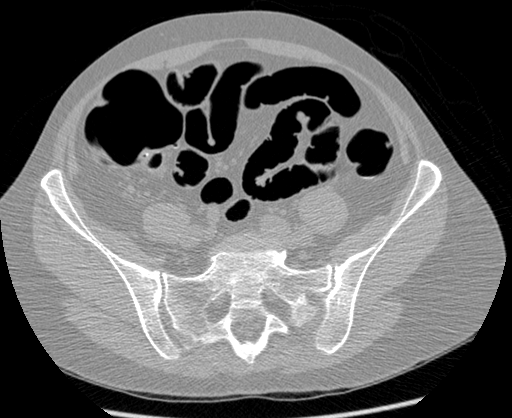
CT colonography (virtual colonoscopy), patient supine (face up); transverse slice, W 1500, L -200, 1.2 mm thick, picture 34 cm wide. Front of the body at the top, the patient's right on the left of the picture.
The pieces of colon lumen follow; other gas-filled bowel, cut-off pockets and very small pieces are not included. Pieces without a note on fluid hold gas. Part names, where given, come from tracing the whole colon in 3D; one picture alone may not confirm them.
Positions are pixels; a box gives two corners and an outline is an SVG path.
Height: about 5 cm below the iliac crests. The open lumen of the colon shows in 2 places.
Cecum near the ascending colon, on the patient's right, at outline M129 70L152 77L165 99L181 114L182 123L180 135L173 143L144 146L131 163L121 164L96 137L92 141L87 138L85 127L92 110L109 103L103 95L107 83Z: 4.2 cm wide. Sigmoid-descending junction, on the patient's left, at x1=347 y1=129 x2=391 y2=175: 2.2 cm wide.